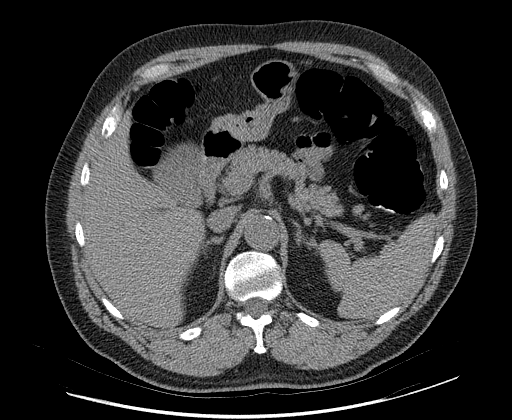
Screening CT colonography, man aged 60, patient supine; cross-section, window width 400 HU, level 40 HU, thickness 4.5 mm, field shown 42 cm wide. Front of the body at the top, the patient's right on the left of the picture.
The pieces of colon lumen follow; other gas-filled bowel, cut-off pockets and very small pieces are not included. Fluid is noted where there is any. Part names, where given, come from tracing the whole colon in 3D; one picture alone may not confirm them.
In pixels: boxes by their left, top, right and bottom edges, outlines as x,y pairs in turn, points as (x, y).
Level: about 12 cm above the top of the iliac crests. 6 separate pieces of colon lumen.
| Part | Side | Place | Width |
| --- | --- | --- | --- |
| right colic (hepatic) flexure | on the patient's right | (l=131, t=125, r=162, b=145) | 1.3 cm |
| right colic (hepatic) flexure | on the patient's right | (l=132, t=145, r=157, b=164) | 1.4 cm |
| right colic (hepatic) flexure | on the patient's right | outline (166,81,174,83,177,87,183,105,180,114,178,116,173,114,169,116,167,118,168,122,161,128,138,120,135,117,134,111,137,104,145,96,162,113,165,115,167,113,150,94,156,85) | 1.9 cm |
| transverse colon near the right colic (hepatic) flexure | on the patient's right | (l=181, t=82, r=192, b=101) | 0.7 cm |
| transverse colon near the left colic (splenic) flexure | on the patient's left | outline (310,71,338,75,337,99,347,90,348,79,355,78,381,101,379,113,374,110,369,112,364,124,366,130,371,129,383,116,391,123,373,135,363,132,351,139,341,139,335,125,351,118,346,112,335,113,329,120,320,107,315,109,317,116,314,116,301,101,298,83) | 2.9 cm |
| descending colon near the left colic (splenic) flexure | on the patient's left | (l=355, t=127, r=423, b=212) | 4.5 cm |